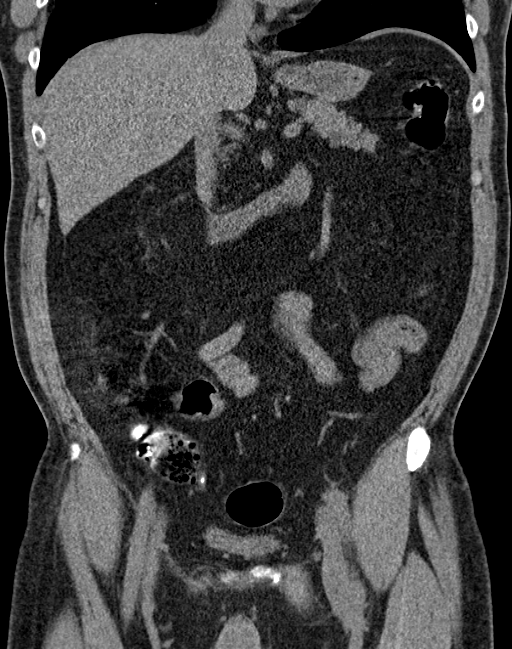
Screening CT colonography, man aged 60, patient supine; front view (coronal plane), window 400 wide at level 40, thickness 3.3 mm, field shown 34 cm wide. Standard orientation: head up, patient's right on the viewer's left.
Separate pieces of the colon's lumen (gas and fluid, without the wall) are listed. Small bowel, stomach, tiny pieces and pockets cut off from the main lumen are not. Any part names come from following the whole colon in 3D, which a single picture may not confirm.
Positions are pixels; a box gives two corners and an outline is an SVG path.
3 separate pieces of colon lumen.
1. Colon, on the patient's right: x1=139 y1=433 x2=199 y2=478; 2.7 cm wide; both gas and fluid.
2. Colon, near the midline: x1=228 y1=484 x2=281 y2=524; 2.6 cm wide; filled with gas.
3. Colon, on the patient's left: outline M424 86L429 89H437L446 98L445 112L440 122L442 126L440 131L441 139L434 145H427L409 133V125L412 120L421 119L425 113L424 103L416 101L415 97Z; 1.7 cm wide; filled with gas.